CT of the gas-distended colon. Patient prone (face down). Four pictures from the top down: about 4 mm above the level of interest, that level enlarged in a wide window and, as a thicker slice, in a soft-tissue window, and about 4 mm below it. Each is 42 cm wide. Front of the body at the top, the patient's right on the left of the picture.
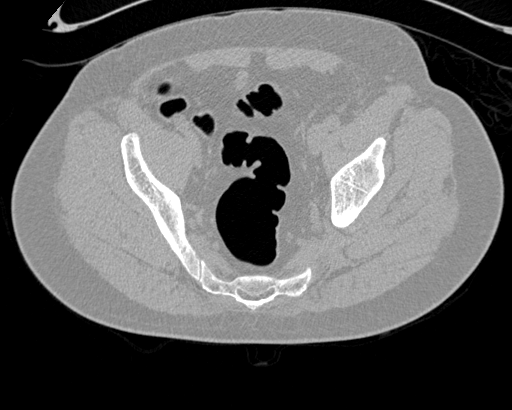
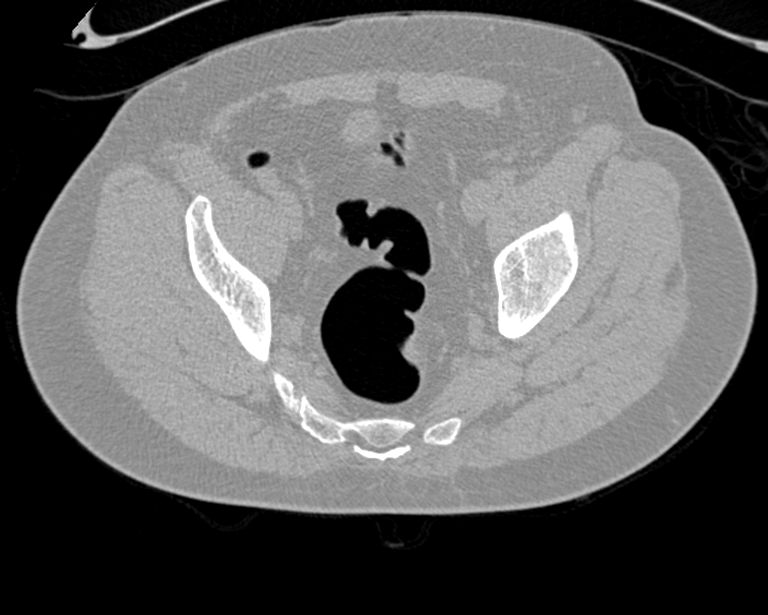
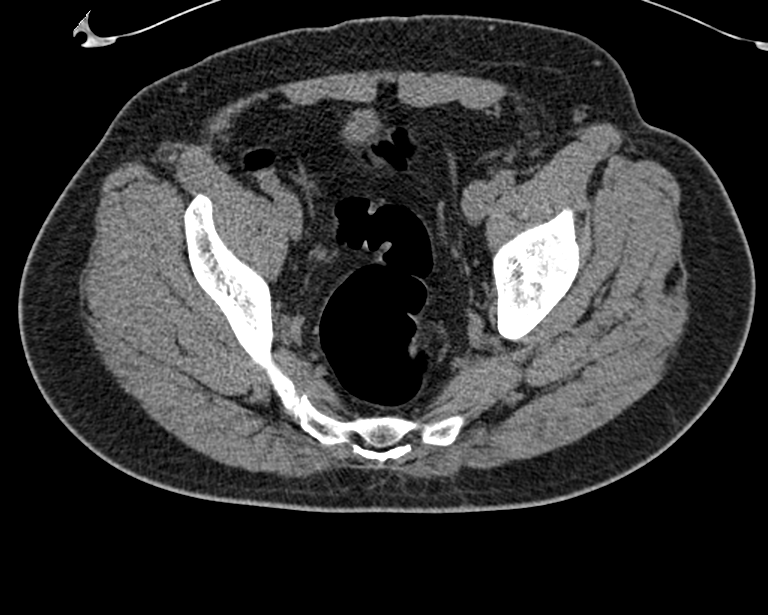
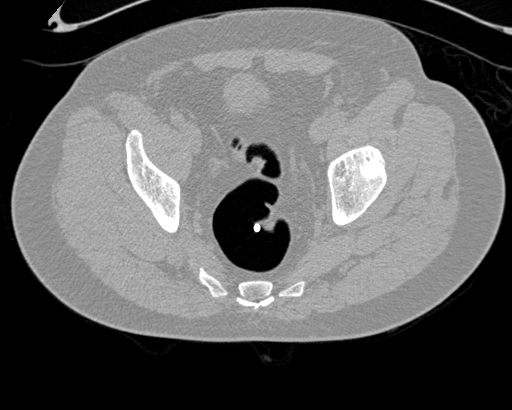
Level: about 11 cm below the iliac crests.
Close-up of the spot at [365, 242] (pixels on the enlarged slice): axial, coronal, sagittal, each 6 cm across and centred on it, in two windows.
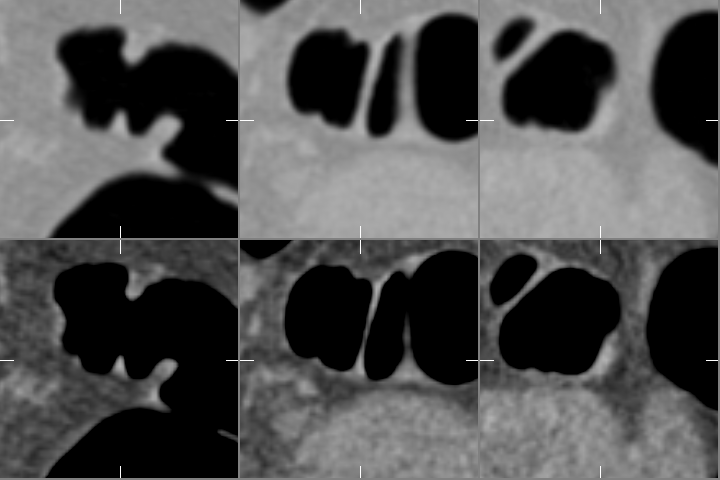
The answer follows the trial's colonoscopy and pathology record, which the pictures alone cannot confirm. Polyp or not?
No polyp was recorded on CT or at colonoscopy, so this is likely a fold or residue.